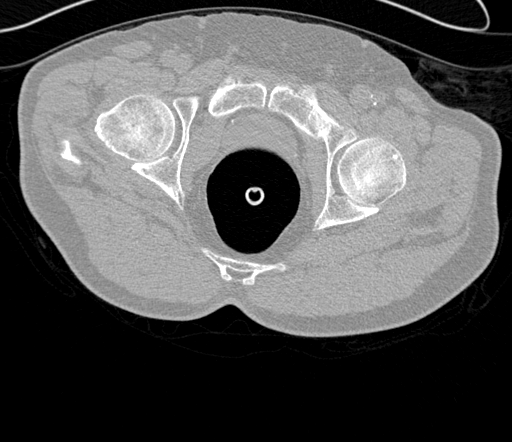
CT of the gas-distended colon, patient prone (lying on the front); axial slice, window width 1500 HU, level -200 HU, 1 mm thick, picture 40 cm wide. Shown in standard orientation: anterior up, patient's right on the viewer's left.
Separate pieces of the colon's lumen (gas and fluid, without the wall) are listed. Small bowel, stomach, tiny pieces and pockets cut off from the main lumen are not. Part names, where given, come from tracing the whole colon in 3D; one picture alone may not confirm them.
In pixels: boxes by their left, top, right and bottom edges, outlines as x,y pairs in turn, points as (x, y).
The slice lies about 14 cm below the top of the iliac crests. Colon lumen: one piece.
1. Rectum, near the midline: (l=207, t=150, r=299, b=252) (without the non-lumen island at outline (253,185,260,186,265,193,263,201,257,206,251,206,247,203,244,198,245,190,249,186)); 3.7 cm wide; gas, with bright residue at its wall.